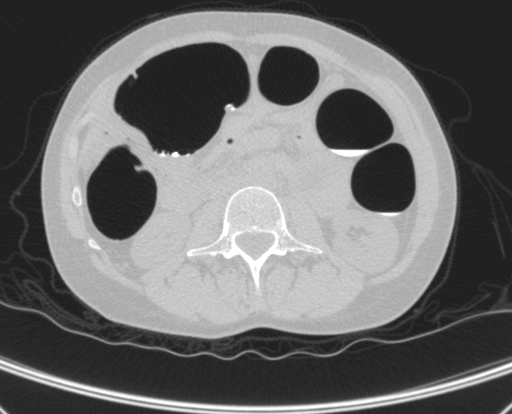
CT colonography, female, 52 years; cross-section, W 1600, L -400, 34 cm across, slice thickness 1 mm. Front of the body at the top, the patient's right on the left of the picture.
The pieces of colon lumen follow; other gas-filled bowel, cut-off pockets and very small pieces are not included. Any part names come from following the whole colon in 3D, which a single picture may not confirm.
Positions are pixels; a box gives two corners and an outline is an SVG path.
Patient supine (lying on the back): fluid settles along the posterior wall.
The slice lies about 6 cm above the iliac crests. 5 separate pieces of colon lumen.
| Part | Side | Place | Width | Content |
| --- | --- | --- | --- | --- |
| ascending colon | on the patient's right | x1=87 y1=147 x2=155 y2=238 | 4.2 cm | no fluid |
| cecum | on the patient's right | x1=115 y1=43 x2=248 y2=157 | 6.1 cm | under 5% fluid, near 150 HU, up to 5 mm deep, fluid at x1=154 y1=150 x2=184 y2=157 |
| transverse colon | near the midline | x1=259 y1=47 x2=318 y2=104 | 3.6 cm | no fluid |
| transverse colon | on the patient's left | x1=317 y1=89 x2=392 y2=155 | 4.1 cm | about 5% fluid, contrast-tagged, about 780 HU, up to 6 mm deep, fluid at x1=329 y1=147 x2=364 y2=155 |
| descending colon | on the patient's left | x1=352 y1=144 x2=414 y2=216 | 4.0 cm | 5% of it is fluid, near 120 HU, up to 5 mm deep, fluid at x1=368 y1=209 x2=401 y2=216 |